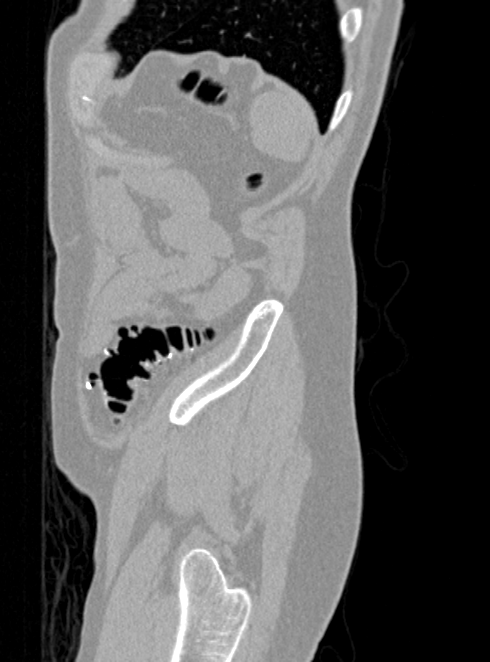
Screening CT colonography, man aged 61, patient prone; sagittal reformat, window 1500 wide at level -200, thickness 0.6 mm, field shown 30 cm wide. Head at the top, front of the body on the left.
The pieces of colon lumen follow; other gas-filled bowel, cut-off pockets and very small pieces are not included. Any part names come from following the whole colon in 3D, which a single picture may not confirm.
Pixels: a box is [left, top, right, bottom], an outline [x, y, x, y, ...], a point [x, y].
The plane lies 13 cm left of the midline. 4 separate pieces of colon lumen.
Sigmoid colon at outline [148, 327, 160, 330, 166, 342, 166, 354, 164, 356, 158, 349, 153, 349, 154, 359, 146, 357, 144, 361, 139, 360, 138, 364, 146, 371, 148, 377, 135, 374, 125, 381, 131, 391, 130, 399, 118, 399, 114, 395, 109, 395, 109, 391, 104, 387, 101, 368, 103, 363, 113, 356, 110, 350, 116, 355, 119, 354, 119, 343, 123, 339, 119, 329, 126, 329, 128, 337, 136, 338]: 1.7 cm wide, gas, with bright residue at its wall. Junction of the sigmoid and descending colon at [167, 327, 182, 349]: 0.7 cm wide, gas-filled, no fluid. Left colic (splenic) flexure at [182, 73, 198, 90]: 0.7 cm wide, filled with gas. Descending colon running into the left colic (splenic) flexure at [197, 81, 220, 101]: 1.0 cm wide, no fluid.